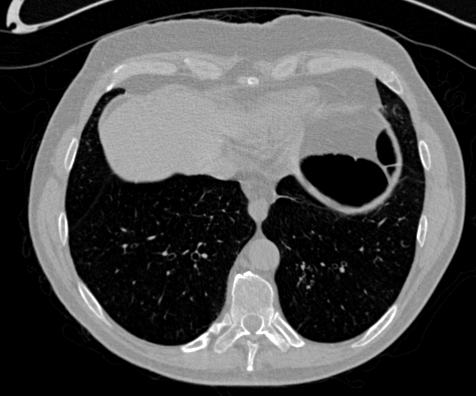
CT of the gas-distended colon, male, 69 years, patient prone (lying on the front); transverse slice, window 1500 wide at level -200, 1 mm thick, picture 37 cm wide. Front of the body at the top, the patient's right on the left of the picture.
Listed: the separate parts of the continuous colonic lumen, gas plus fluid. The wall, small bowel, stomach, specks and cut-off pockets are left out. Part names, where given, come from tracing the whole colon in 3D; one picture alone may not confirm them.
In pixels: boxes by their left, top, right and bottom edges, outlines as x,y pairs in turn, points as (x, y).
Height: about 21 cm above the top of the iliac crests. The open lumen of the colon shows in 2 places.
1. Loop of colon, on the patient's left: (l=301, t=154, r=387, b=206); 3.4 cm wide; gas-filled, no fluid.
2. Loop of colon, on the patient's left: (l=376, t=131, r=394, b=164); 1.2 cm wide; gas-filled, no fluid.